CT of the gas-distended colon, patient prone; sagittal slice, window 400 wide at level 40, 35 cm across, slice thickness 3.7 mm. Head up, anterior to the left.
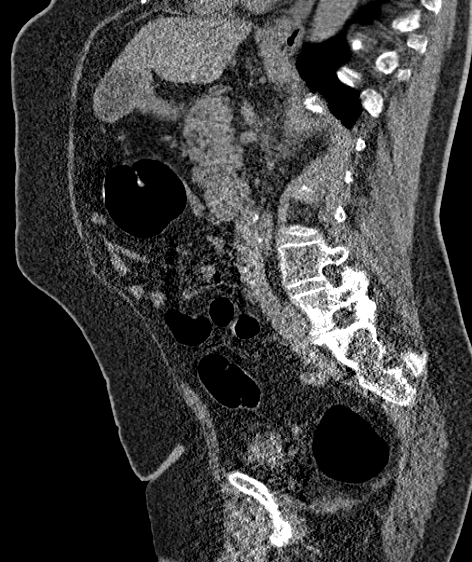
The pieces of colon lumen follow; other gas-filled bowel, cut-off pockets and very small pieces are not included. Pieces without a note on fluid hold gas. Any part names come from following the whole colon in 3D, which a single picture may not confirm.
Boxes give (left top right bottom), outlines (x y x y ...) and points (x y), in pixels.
The plane lies 2 cm left of the midline. Colon lumen: 3 pieces.
1. Colon: (106 161 184 235); 3.4 cm wide.
2. Colon: outline (209 356 217 356 225 360 225 363 217 372 219 375 228 372 234 366 247 381 254 385 257 399 253 405 248 401 244 402 245 392 243 389 236 398 235 406 224 404 214 395 200 374 202 361); 2.1 cm wide.
3. Colon: (315 409 385 480); 4.4 cm wide.